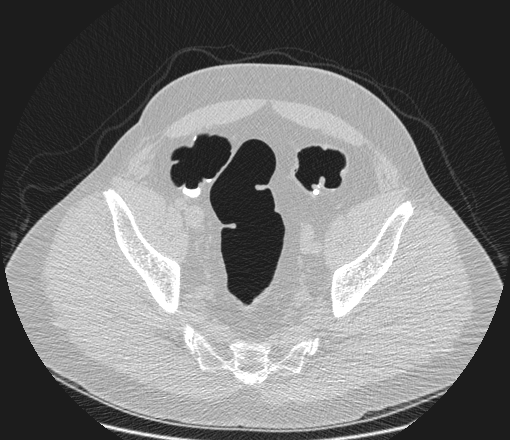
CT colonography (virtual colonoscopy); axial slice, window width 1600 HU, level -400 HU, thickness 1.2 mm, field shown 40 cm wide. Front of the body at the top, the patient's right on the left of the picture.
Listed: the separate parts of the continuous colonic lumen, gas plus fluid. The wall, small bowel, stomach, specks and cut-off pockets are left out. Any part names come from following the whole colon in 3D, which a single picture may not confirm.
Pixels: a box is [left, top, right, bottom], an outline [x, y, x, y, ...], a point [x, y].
Position: supine (face up), as the fluid layers on the back side.
Height: about 10 cm below the top of the iliac crests. 3 separate pieces of colon lumen.
Cecum near the ascending colon, on the patient's right, at outline [202, 135, 226, 139, 230, 146, 230, 154, 210, 181, 206, 181, 203, 176, 201, 178, 199, 194, 190, 197, 179, 190, 172, 179, 172, 166, 179, 162, 178, 159, 172, 159, 172, 156, 177, 149, 192, 148, 198, 136]: 2.7 cm wide, about 10% fluid, contrast-tagged, about 990 HU, up to 12 mm deep, fluid at [177, 183, 201, 197]. Rectum near the sigmoid colon, near the midline, at outline [253, 139, 267, 145, 275, 161, 267, 183, 256, 183, 254, 188, 270, 191, 273, 211, 280, 216, 284, 230, 270, 281, 246, 303, 228, 287, 222, 253, 222, 230, 235, 229, 237, 225, 219, 219, 210, 192, 240, 147]: 4.3 cm wide, filled with gas. Sigmoid colon, on the patient's left, at [296, 147, 344, 189]: 2.3 cm wide, gas, with bright residue at its wall.
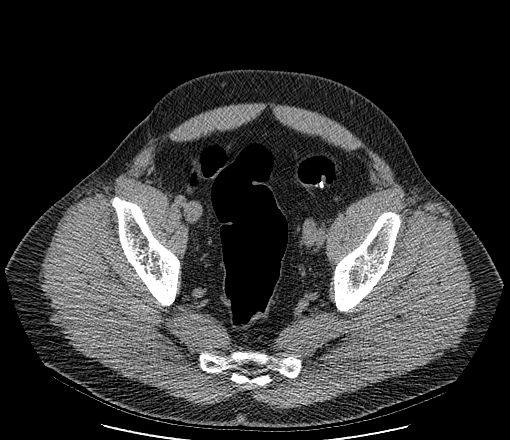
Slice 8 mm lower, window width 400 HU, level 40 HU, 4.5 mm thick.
3 separate pieces of colon lumen.
Cecum near the ascending colon, on the patient's right, at [204, 152, 222, 174]: 1.2 cm wide, filled with gas. Rectum near the sigmoid colon, near the midline, at outline [253, 146, 269, 155, 271, 165, 264, 179, 251, 178, 249, 183, 256, 188, 264, 186, 271, 193, 286, 224, 286, 241, 265, 306, 235, 323, 232, 299, 226, 292, 228, 271, 221, 235, 221, 228, 234, 222, 220, 220, 212, 193, 219, 175]: 4.6 cm wide, no fluid. Sigmoid colon, on the patient's left, at [300, 161, 330, 182]: 1.4 cm wide, no fluid.
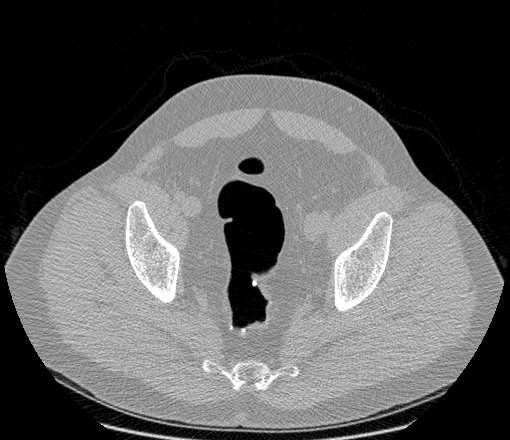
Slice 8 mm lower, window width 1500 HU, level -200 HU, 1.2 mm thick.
Colon lumen: 2 pieces.
Rectum near the sigmoid colon, near the midline, at outline [236, 181, 262, 188, 271, 195, 281, 214, 284, 232, 274, 264, 265, 270, 249, 271, 251, 285, 266, 301, 264, 318, 242, 326, 233, 325, 228, 290, 232, 262, 224, 227, 233, 218, 222, 217, 218, 205, 224, 186]: 4.3 cm wide, gas-filled; some tagged residue lies along the wall. Upper rectum or lowest sigmoid colon, near the midline, at [239, 158, 262, 173]: 1.2 cm wide, gas-filled, no fluid.